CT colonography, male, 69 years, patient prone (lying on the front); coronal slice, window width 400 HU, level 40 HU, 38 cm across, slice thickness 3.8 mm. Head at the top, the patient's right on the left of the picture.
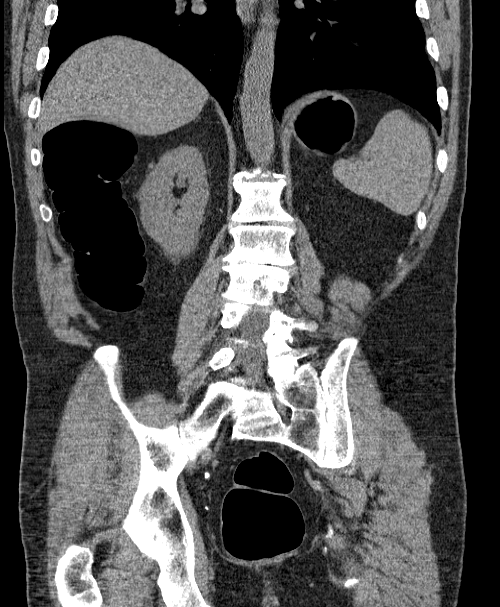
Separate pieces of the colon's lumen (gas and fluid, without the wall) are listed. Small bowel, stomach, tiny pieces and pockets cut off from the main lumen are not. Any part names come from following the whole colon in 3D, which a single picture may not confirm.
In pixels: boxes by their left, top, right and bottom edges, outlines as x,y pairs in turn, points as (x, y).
Colon lumen: 3 pieces.
Right colic (hepatic) flexure running into the ascending colon, on the patient's right, at outline (71,123,112,127,133,139,131,160,121,173,108,178,97,171,93,176,105,186,118,184,118,198,131,212,142,242,143,250,138,256,144,261,143,273,135,277,139,281,131,284,140,289,141,295,129,309,108,307,89,293,80,279,88,276,79,271,76,252,89,258,91,250,75,248,76,242,67,239,62,231,64,225,59,219,67,211,58,209,56,190,48,184,44,161,49,154,43,142,50,131): 4.6 cm wide, filled with gas. Rectum at (l=223, t=490, r=303, b=558): 4.9 cm wide, no fluid. Rectosigmoid region at (l=235, t=453, r=292, b=491): 2.4 cm wide, no fluid.